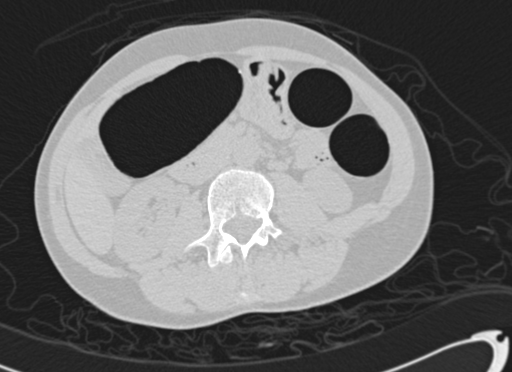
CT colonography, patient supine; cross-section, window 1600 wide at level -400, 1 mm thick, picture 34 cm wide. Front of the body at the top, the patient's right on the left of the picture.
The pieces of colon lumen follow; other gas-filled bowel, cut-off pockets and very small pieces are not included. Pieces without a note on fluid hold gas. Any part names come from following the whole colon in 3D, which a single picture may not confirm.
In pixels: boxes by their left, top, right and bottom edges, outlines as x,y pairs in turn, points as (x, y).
Level: about 4 cm above the top of the iliac crests. The open lumen of the colon shows in 3 places.
1. Transverse colon running into the hepatic flexure, on the patient's right: outline (214,58,235,67,241,78,240,95,228,114,192,149,169,164,143,176,132,176,118,168,100,135,100,124,107,111,124,95,180,65); 5.4 cm wide.
2. Transverse colon, on the patient's left: (l=289, t=69, r=351, b=126); 3.7 cm wide.
3. Descending colon, on the patient's left: (l=330, t=115, r=388, b=175); 3.5 cm wide.